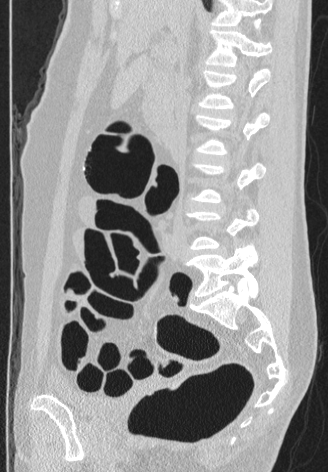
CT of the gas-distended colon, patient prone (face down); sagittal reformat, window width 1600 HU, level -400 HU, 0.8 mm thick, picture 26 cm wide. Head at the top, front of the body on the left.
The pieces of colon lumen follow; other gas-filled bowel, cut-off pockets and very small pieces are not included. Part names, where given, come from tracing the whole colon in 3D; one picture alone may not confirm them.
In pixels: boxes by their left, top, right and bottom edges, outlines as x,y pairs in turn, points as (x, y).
The plane lies 2 cm right of the midline. 4 separate pieces of colon lumen.
| Part | Place | Width | Content |
| --- | --- | --- | --- |
| transverse colon | (l=85, t=135, r=153, b=198) | 3.4 cm | filled with gas |
| transverse colon | (l=107, t=122, r=129, b=132) | 0.8 cm | no fluid |
| rectum near the sigmoid colon | outline (232,363,249,373,253,386,241,410,222,428,193,441,129,430,130,415,144,397,163,389,174,391,192,376,209,374) | 4.6 cm | filled with gas |
| sigmoid colon | outline (167,315,182,317,187,323,209,332,216,339,218,349,207,357,193,359,164,348,154,337,158,336,154,330,158,329,158,321) | 2.6 cm | almost all gas |